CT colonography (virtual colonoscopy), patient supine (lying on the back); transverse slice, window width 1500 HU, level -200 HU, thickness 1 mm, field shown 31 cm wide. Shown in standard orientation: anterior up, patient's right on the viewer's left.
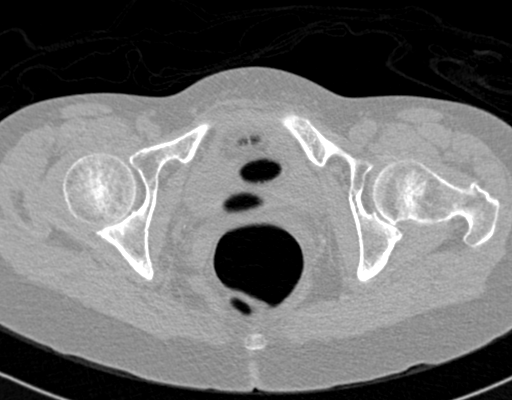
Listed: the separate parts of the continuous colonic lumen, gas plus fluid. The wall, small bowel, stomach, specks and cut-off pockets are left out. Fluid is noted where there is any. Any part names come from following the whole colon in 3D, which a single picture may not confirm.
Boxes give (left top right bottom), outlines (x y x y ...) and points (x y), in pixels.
The slice lies about 15 cm below the top of the iliac crests. The open lumen of the colon shows in one place.
1. Colonic loop, near the midline: (215 226 302 304); 4.3 cm wide.